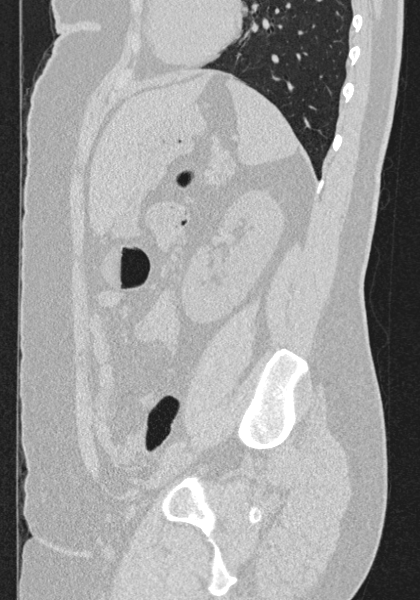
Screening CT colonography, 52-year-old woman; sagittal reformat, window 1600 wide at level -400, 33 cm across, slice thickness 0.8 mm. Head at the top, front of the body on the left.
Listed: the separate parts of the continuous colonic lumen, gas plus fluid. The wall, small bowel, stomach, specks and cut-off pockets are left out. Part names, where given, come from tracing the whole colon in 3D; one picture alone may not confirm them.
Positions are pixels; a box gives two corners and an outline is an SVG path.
Position: prone, as the fluid layers on the front side.
The plane lies 6 cm left of the midline. The open lumen of the colon shows in 3 places.
Transverse colon at x1=102 y1=244 x2=149 y2=288: 3.1 cm wide, about 45% fluid, untagged (0 HU), up to 16 mm deep, fluid at x1=102 y1=244 x2=122 y2=288. Sigmoid colon near the descending colon at outline M167 396L177 400V410L169 424L168 433L159 444L150 450L147 448L146 443L147 431L149 428V414L158 403Z: 1.7 cm wide, filled with gas. Transverse colon near the splenic flexure at x1=177 y1=173 x2=189 y2=185: 0.7 cm wide, gas-filled, no fluid.